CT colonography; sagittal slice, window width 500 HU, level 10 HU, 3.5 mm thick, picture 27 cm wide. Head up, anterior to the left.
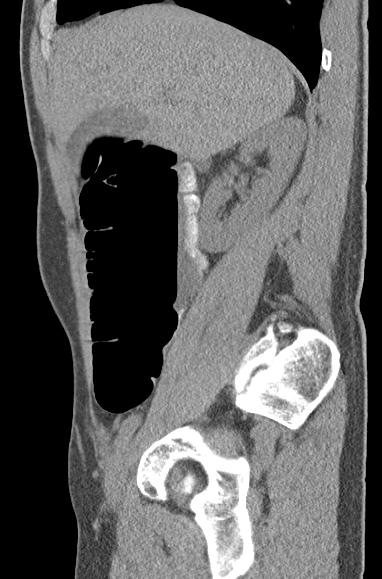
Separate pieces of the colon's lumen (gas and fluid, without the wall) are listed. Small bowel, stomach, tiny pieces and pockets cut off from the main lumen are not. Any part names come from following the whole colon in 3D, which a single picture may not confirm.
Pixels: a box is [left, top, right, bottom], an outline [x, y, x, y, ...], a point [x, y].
Position: supine (face up), as the fluid layers on the back side.
The plane lies 6 cm right of the midline. Colon lumen: one piece.
1. Stretch from the ascending colon to the cecum: [80, 141, 210, 411]; 7.2 cm wide; about 15% fluid, not tagged, about 80 HU, up to 29 mm deep, fluid at [170, 165, 210, 321].